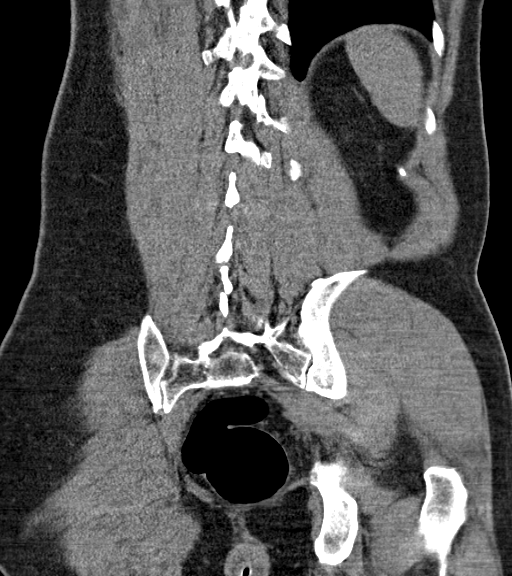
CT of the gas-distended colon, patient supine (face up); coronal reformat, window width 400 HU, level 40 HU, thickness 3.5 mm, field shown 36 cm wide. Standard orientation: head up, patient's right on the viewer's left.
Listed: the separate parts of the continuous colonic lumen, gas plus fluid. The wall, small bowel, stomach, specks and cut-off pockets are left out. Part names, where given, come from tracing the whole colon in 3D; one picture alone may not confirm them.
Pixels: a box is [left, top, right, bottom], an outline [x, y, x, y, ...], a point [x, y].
Colon lumen: one piece.
1. Rectum near the sigmoid colon, across the midline: [184, 399, 286, 500]; 4.9 cm wide; gas-filled, no fluid.